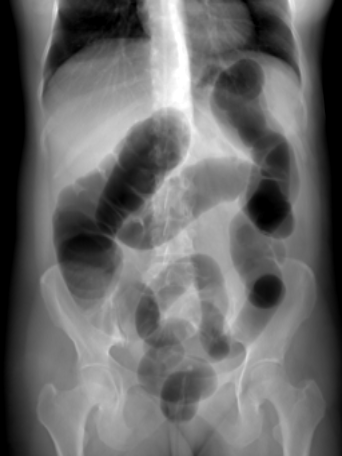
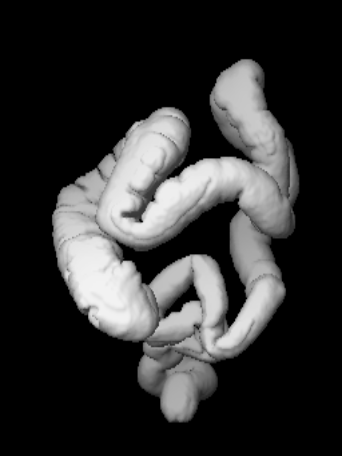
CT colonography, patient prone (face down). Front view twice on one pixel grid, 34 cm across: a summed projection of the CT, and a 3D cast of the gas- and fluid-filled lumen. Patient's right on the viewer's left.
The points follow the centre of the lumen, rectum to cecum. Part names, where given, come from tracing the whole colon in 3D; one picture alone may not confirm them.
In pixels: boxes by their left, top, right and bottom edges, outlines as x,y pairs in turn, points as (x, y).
Rectum: (182, 412) to (198, 386) to (186, 374) to (168, 380).
Rectosigmoid region: (168, 380) to (158, 359) to (172, 331).
Sigmoid colon: (172, 331) to (204, 350) to (220, 330) to (196, 312) to (166, 334) to (151, 310) to (176, 280) to (206, 268) to (214, 302) to (212, 340) to (241, 340) to (260, 305) to (265, 297).
Sigmoid-descending junction: (265, 297) to (265, 293) to (257, 270) to (251, 254).
Descending colon: (251, 254) to (252, 221) to (278, 194) to (281, 161) to (254, 138) to (235, 108) to (235, 98).
Left colic (splenic) flexure: (235, 98) to (239, 81) to (248, 113).
Transverse colon: (248, 113) to (270, 146) to (267, 183) to (282, 218) to (271, 215) to (252, 185) to (216, 180) to (182, 203) to (154, 232) to (120, 225) to (127, 190) to (150, 158) to (168, 138).
Right colic (hepatic) flexure: (168, 138) to (146, 153) to (132, 177).
Ascending colon: (132, 177) to (102, 201) to (82, 230) to (82, 257) to (91, 270).
Cecum-ascending junction: (91, 270) to (107, 297).
Cecum: (107, 297) to (134, 307) to (134, 304).
Length along the centre, lowest rectum to cecum: 181 cm. Lumen volume: 2,210 mL gas, 140 mL fluid. Most fluid lies in the cecum (60 mL). Widest in the ascending colon, 5.1 cm. Above the iliac crests, the splenic flexure rises 18 cm and the hepatic flexure 9 cm.